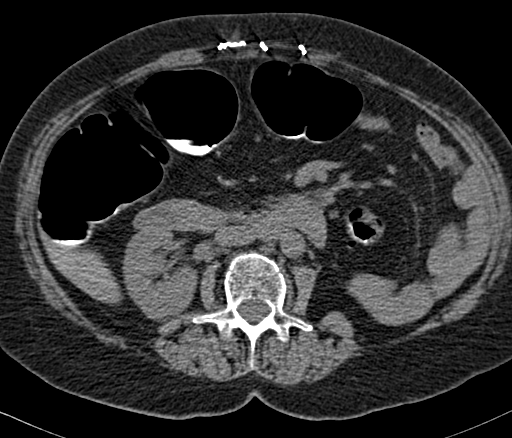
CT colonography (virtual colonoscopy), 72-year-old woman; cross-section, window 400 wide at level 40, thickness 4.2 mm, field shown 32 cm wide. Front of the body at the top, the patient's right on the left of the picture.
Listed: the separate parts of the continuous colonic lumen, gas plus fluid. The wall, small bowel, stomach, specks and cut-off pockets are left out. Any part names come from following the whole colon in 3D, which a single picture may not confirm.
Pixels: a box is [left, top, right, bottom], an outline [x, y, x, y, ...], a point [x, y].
Position: supine (face up), as the fluid layers on the posterior side.
The slice lies about 7 cm above the iliac crests. Colon lumen: 4 pieces.
Colonic loop, on the patient's right, at outline [94, 116, 103, 117, 109, 128, 116, 126, 115, 119, 121, 119, 154, 142, 163, 151, 163, 157, 139, 137, 134, 138, 136, 146, 158, 165, 161, 175, 150, 189, 118, 202, 102, 217, 72, 215, 83, 225, 81, 241, 60, 242, 48, 229, 42, 208, 47, 164, 60, 141, 71, 131, 83, 136, 83, 124]: 5.1 cm wide, under 5% fluid, contrast-tagged, about 350 HU, up to 4 mm deep, fluid at [57, 238, 81, 244]. Colonic loop, on the patient's right, at [146, 71, 236, 154]: 4.7 cm wide, about 10% fluid, tagged bright, near 600 HU, up to 12 mm deep, fluid at [168, 136, 217, 154]. Colonic loop, on the patient's left, at [253, 63, 360, 138]: 3.3 cm wide, gas only. Colonic loop, on the patient's left, at [355, 225, 371, 237]: 0.6 cm wide, no fluid.